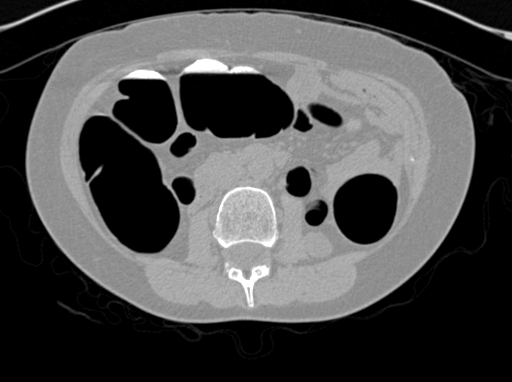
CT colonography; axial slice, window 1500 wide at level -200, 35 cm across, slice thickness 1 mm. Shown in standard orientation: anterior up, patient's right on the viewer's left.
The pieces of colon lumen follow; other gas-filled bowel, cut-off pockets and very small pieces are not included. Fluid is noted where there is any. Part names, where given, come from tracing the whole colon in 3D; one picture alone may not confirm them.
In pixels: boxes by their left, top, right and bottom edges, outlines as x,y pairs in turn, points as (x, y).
Position: prone, as the fluid layers on the anterior side.
The slice lies about 5 cm above the iliac crests. Colon lumen: 4 pieces.
1. Ascending colon near the cecum, on the patient's right: outline (95,116,107,117,152,153,161,183,175,200,177,226,158,251,137,251,121,242,93,197,90,183,103,165,86,180,79,142,85,123); 4.8 cm wide.
2. Transverse colon, on the patient's right: (l=113, t=70, r=176, b=142); 3.4 cm wide; about 10% fluid, tagged (880 HU), up to 8 mm deep, fluid at (l=124, t=70, r=164, b=81).
3. Transverse colon, near the midline: (l=180, t=58, r=292, b=137); 4.8 cm wide; fluid fills about 10%, tagged (770 HU), up to 12 mm deep, fluid at (l=183, t=58, r=256, b=75).
4. Descending colon, on the patient's left: (l=334, t=174, r=396, b=243); 4.2 cm wide.
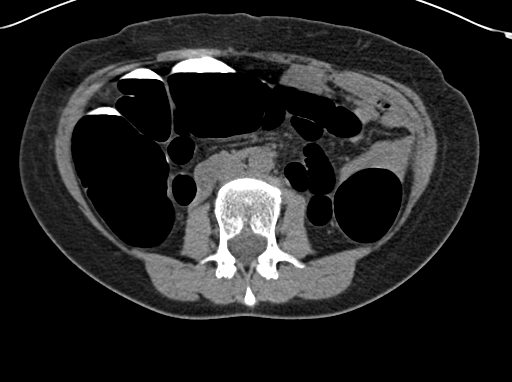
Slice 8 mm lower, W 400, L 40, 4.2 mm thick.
The open lumen of the colon shows in 4 places.
1. Ascending colon near the cecum, on the patient's right: (l=73, t=115, r=172, b=244); 5.2 cm wide; gas, with bright residue at its wall.
2. Transverse colon, on the patient's right: (l=117, t=69, r=169, b=140); 2.5 cm wide; 10% of it is fluid, tagged (850 HU), up to 8 mm deep, fluid at (l=123, t=69, r=159, b=80).
3. Transverse colon, near the midline: (l=171, t=57, r=282, b=136); 4.8 cm wide; 15% of it is fluid, contrast-tagged, about 870 HU, up to 13 mm deep, fluid at (l=172, t=57, r=235, b=75).
4. Descending colon, on the patient's left: (l=335, t=169, r=400, b=240); 4.1 cm wide.
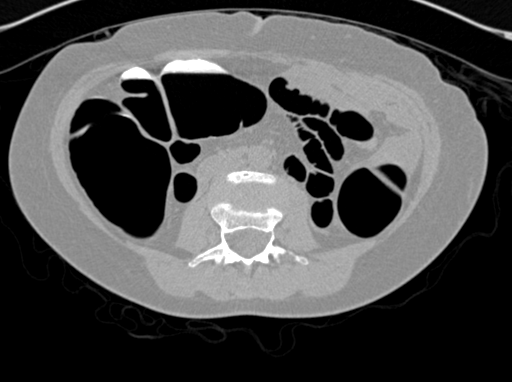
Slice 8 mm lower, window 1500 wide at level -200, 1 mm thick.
5 separate pieces of colon lumen.
1. Ascending colon near the cecum, on the patient's right: (l=69, t=99, r=170, b=236); 5.7 cm wide.
2. Transverse colon, on the patient's right: outline (132,67,143,68,156,79,153,84,159,93,170,130,168,140,151,135,123,103,126,98,145,98,148,95,146,91,131,92,122,86,123,73); 1.9 cm wide; fluid fills about 15%, tagged bright, near 940 HU, up to 10 mm deep, fluid at (l=122, t=67, r=156, b=81).
3. Transverse colon, on the patient's right: (l=161, t=59, r=265, b=138); 4.8 cm wide; fluid fills about 15%, tagged bright, near 820 HU, up to 12 mm deep, fluid at (l=161, t=59, r=226, b=76).
4. Descending colon, on the patient's left: (l=338, t=168, r=400, b=236); 3.8 cm wide.
5. Descending colon, on the patient's left: outline (386,165,396,166,404,174,405,183,402,188,381,170,380,168); 0.9 cm wide.